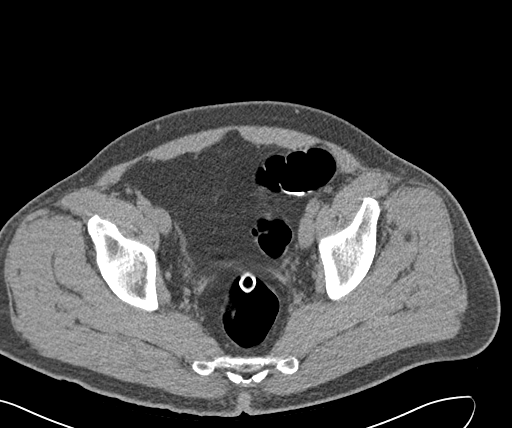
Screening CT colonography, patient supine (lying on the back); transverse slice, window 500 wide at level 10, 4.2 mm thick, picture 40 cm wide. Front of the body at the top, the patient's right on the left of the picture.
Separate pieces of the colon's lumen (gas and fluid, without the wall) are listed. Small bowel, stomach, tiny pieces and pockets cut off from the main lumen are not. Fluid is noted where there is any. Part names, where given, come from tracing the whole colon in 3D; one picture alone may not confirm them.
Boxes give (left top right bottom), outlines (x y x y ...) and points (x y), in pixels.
Level: about 12 cm below the iliac crests. The open lumen of the colon shows in 3 places.
1. Rectum, near the midline: outline (257 280 276 298 277 310 264 336 256 343 244 345 233 338 226 329 226 325 229 324 229 330 232 333 242 301 234 292 236 282 239 289 247 295 256 288); 2.9 cm wide; gas-filled; some tagged residue lies along the wall.
2. Sigmoid colon, near the midline: (259 221 290 254); 1.6 cm wide.
3. Sigmoid colon, on the patient's left: (260 150 334 190); 2.7 cm wide; gas-filled; some tagged residue lies along the wall.